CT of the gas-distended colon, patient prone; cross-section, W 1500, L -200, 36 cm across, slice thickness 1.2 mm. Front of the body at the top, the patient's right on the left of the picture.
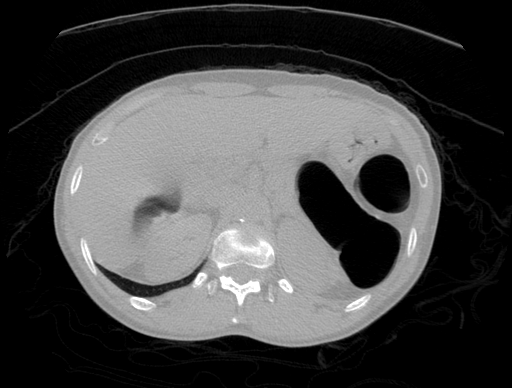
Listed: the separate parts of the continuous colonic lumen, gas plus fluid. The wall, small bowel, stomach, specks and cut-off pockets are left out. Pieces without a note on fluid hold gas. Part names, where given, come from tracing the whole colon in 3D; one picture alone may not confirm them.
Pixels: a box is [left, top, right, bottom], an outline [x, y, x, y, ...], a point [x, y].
Height: about 14 cm above the iliac crests. Colon lumen: 2 pieces.
1. Loop of colon, on the patient's left: outline [312, 162, 330, 170, 364, 212, 396, 230, 396, 255, 378, 282, 367, 287, 356, 285, 340, 260, 342, 246, 330, 244, 302, 207, 299, 176]; 3.9 cm wide.
2. Loop of colon, on the patient's left: [360, 155, 409, 211]; 3.4 cm wide.